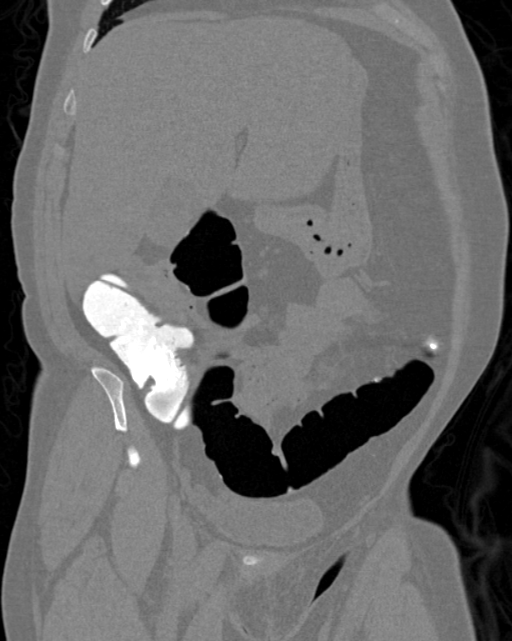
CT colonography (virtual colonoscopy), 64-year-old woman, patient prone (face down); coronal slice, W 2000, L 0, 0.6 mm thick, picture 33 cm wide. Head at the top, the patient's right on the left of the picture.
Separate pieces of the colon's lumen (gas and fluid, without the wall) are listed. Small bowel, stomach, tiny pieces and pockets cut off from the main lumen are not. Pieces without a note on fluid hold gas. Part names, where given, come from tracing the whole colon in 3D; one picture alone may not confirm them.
In pixels: boxes by their left, top, right and bottom edges, outlines as x,y pairs in turn, points as (x, y).
4 separate pieces of colon lumen.
| Part | Side | Place | Width | Content |
| --- | --- | --- | --- | --- |
| cecum near the ascending colon | on the patient's right | outline (103,275,114,275,125,282,128,293,150,314,159,317,156,326,186,327,191,332,192,344,174,351,175,358,186,366,188,381,182,400,188,421,183,428,175,428,171,421,165,423,150,413,145,396,155,381,148,378,142,385,137,384,111,344,114,336,101,334,87,318,85,292) | 3.3 cm | fluid-filled, almost no gas, tagged bright, near 1000 HU |
| right colic (hepatic) flexure | near the midline | (l=171, t=211, r=241, b=295) | 3.8 cm | gas |
| transverse colon | across the midline | outline (415,360,427,365,433,378,408,413,389,429,369,436,308,483,298,488,288,485,281,494,249,496,231,489,215,461,206,454,203,432,193,421,194,397,206,372,214,367,229,367,233,372,231,395,213,399,209,404,230,402,237,410,235,419,245,416,262,427,271,442,270,453,278,457,282,469,287,471,282,442,293,427,303,425,302,420,309,412,323,417,322,407,334,397,351,394,356,399,359,387,393,377) | 3.7 cm | gas |
| transverse colon near the right colic (hepatic) flexure | near the midline | (l=208, t=286, r=247, b=326) | 2.0 cm | gas |